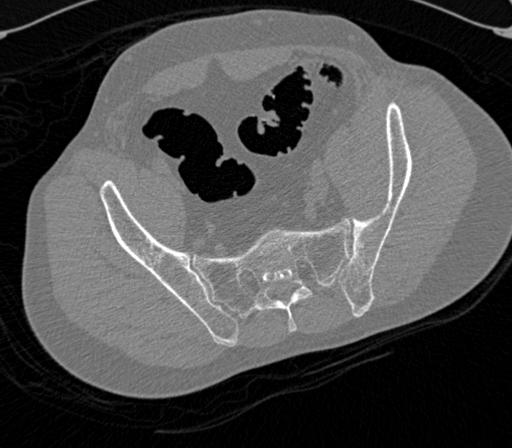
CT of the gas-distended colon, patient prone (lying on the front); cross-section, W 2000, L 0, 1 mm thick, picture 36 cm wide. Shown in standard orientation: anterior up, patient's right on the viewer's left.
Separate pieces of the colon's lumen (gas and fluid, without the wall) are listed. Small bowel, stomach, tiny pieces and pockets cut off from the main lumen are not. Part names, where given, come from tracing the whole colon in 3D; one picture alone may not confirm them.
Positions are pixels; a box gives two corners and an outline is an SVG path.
The slice lies about 8 cm below the iliac crests. 3 separate pieces of colon lumen.
1. Loop of colon, on the patient's right: outline M172 108L182 110L186 117L195 114L210 125L222 148L214 165L219 167L230 159L243 164L254 180L249 190L238 194L235 189L231 196L206 201L189 189L179 171L185 155H170L159 146V140L164 138L162 134L149 137L143 131L154 113Z; 2.9 cm wide; gas-filled, no fluid.
2. Loop of colon, near the midline: outline M298 67L303 72L301 77L309 81V84L304 83L302 87L311 93L312 99L310 103L303 100L300 103L308 113L305 119L300 120L301 125L295 126L300 131L295 146L291 148L288 145L286 152L278 150L275 155L250 150L240 138V125L248 117H256L255 128L259 135L265 133L264 125L278 127L281 121L279 115L273 108L266 110L263 101L265 96L274 100V88L296 72Z; 2.0 cm wide; gas only.
3. Loop of colon, on the patient's left: x1=320 y1=66 x2=340 y2=82; 0.8 cm wide; no fluid.